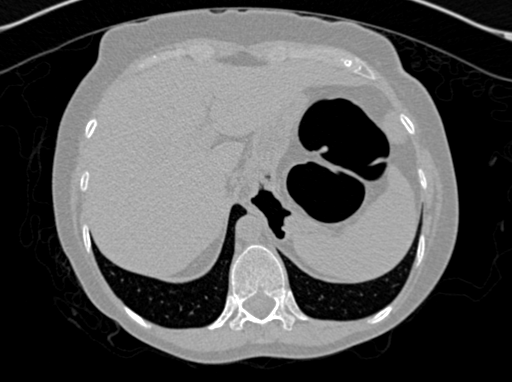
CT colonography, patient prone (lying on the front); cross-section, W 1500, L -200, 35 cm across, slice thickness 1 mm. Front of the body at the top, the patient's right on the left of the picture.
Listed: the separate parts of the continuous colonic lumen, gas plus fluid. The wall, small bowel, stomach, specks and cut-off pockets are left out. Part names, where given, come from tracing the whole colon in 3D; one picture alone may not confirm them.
Positions are pixels; a box gives two corners and an outline is an SVG path.
Level: about 16 cm above the iliac crests. The open lumen of the colon shows in 2 places.
1. Descending colon near the left colic (splenic) flexure, on the patient's left: x1=287 y1=162 x2=364 y2=222; 3.3 cm wide; filled with gas.
2. Left colic (splenic) flexure running into the transverse colon, on the patient's left: outline M335 99L357 106L385 136L388 154L376 157L367 165L385 164L378 177L364 178L326 159L322 156L329 150L325 144L310 150L300 140L299 126L307 110L319 101Z; 3.6 cm wide; gas-filled, no fluid.